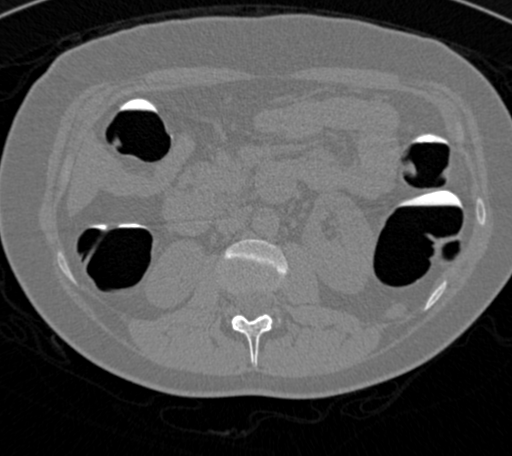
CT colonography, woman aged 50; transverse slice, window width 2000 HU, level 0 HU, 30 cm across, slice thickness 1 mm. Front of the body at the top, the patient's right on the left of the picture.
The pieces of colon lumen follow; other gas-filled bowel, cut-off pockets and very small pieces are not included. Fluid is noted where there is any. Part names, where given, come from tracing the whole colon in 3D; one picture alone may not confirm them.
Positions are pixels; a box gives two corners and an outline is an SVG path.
The fluid lies against the front wall of the bowel, so the patient is prone (lying on the front).
Level: about 9 cm above the iliac crests. The open lumen of the colon shows in 6 places.
| Part | Side | Place | Width | Content |
| --- | --- | --- | --- | --- |
| ascending colon near the hepatic flexure | on the patient's right | x1=78 y1=224 x2=105 y2=258 | 0.9 cm | a trace of fluid |
| ascending colon near the hepatic flexure | on the patient's right | x1=87 y1=224 x2=151 y2=289 | 3.1 cm | 5% of it is fluid, contrast-tagged, about 880 HU, up to 3 mm deep, fluid at x1=116 y1=224 x2=143 y2=228 |
| transverse colon | on the patient's right | x1=106 y1=99 x2=169 y2=161 | 2.6 cm | fluid fills about 15%, contrast-tagged, about 1160 HU, up to 8 mm deep, fluid at x1=120 y1=99 x2=155 y2=112 |
| descending colon | on the patient's left | outline M441 190L452 193L460 204L458 230L443 236L423 234L432 242V253L427 258V269L419 277L402 285L382 281L374 262L379 237L388 219L401 203Z | 3.1 cm | 15% of it is fluid, tagged (1090 HU), up to 11 mm deep, fluid at x1=399 y1=190 x2=460 y2=207 |
| transverse colon | on the patient's left | x1=405 y1=134 x2=448 y2=187 | 2.1 cm | fluid fills about 15%, contrast-tagged, about 1000 HU, up to 6 mm deep, fluid at x1=414 y1=134 x2=445 y2=144 |
| descending colon | on the patient's left | x1=443 y1=241 x2=458 y2=258 | 0.7 cm | gas |
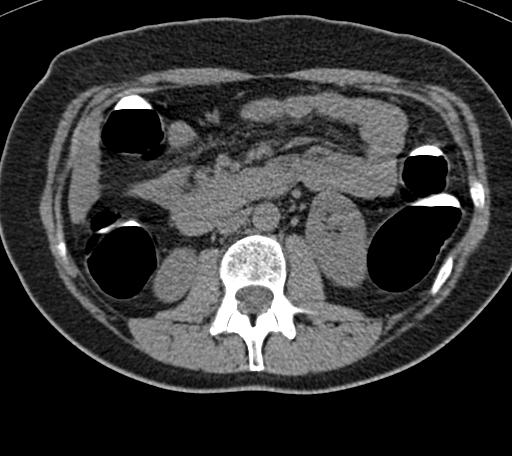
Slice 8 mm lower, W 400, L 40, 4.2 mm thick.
Colon lumen: 4 pieces.
| Part | Side | Place | Width | Content |
| --- | --- | --- | --- | --- |
| ascending colon | on the patient's right | x1=90 y1=222 x2=155 y2=296 | 3.3 cm | a little fluid, tagged bright, near 830 HU, up to 4 mm deep, fluid at x1=123 y1=222 x2=138 y2=227 |
| transverse colon | on the patient's right | x1=104 y1=97 x2=160 y2=151 | 2.5 cm | fluid fills about 15%, tagged bright, near 1140 HU, up to 8 mm deep, fluid at x1=116 y1=97 x2=150 y2=110 |
| descending colon | on the patient's left | outline M442 195L456 202L458 215L429 267L402 289L382 287L370 270L375 237L388 221L402 212Z | 3.6 cm | about 5% fluid, tagged bright, near 980 HU, up to 8 mm deep, fluid at x1=415 y1=195 x2=457 y2=208 |
| transverse colon | on the patient's left | x1=404 y1=147 x2=445 y2=194 | 2.2 cm | 15% of it is fluid, contrast-tagged, about 1010 HU, up to 6 mm deep, fluid at x1=411 y1=147 x2=440 y2=157 |
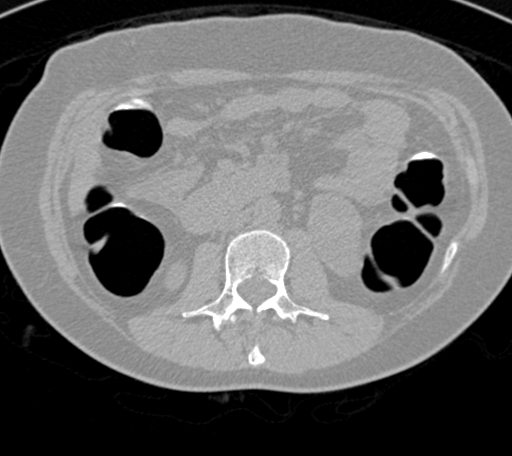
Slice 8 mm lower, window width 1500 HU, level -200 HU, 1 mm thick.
7 separate pieces of colon lumen.
| Part | Side | Place | Width | Content |
| --- | --- | --- | --- | --- |
| ascending colon | on the patient's right | x1=84 y1=208 x2=163 y2=295 | 3.3 cm | gas |
| ascending colon | on the patient's right | x1=87 y1=187 x2=111 y2=211 | 1.1 cm | gas |
| transverse colon | on the patient's right | x1=103 y1=99 x2=161 y2=156 | 2.7 cm | 10% of it is fluid, tagged bright, near 390 HU, up to 8 mm deep, fluid at x1=114 y1=99 x2=149 y2=111 |
| descending colon | on the patient's left | outline M366 258L374 268L377 277L388 287V289L374 290L368 287L364 282L362 271Z | 0.8 cm | gas |
| descending colon | on the patient's left | x1=372 y1=221 x2=432 y2=286 | 3.1 cm | gas |
| transverse colon | on the patient's left | x1=395 y1=153 x2=443 y2=206 | 2.2 cm | fluid fills about 10%, tagged bright, near 1150 HU, up to 5 mm deep, fluid at x1=412 y1=153 x2=435 y2=160 |
| descending colon | on the patient's left | x1=417 y1=215 x2=440 y2=235 | 0.9 cm | gas |